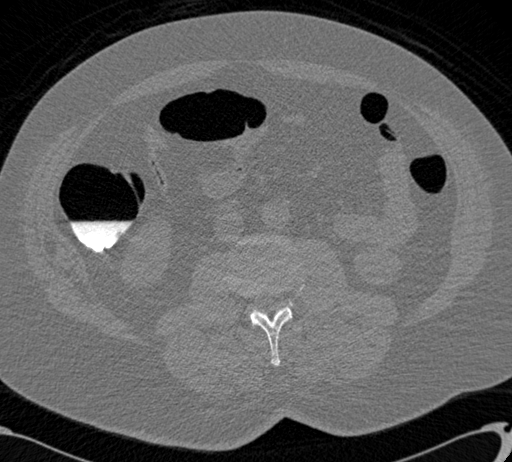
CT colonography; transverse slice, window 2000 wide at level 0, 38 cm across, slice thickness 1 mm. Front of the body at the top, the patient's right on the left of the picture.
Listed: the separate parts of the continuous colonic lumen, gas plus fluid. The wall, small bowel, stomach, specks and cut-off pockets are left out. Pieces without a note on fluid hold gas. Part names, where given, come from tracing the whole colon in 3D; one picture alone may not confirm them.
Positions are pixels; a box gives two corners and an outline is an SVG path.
Patient supine (lying on the back): fluid settles along the back wall.
The slice lies about 6 cm above the top of the iliac crests. The open lumen of the colon shows in 4 places.
1. Ascending colon, on the patient's right: x1=60 y1=164 x2=137 y2=252; 4.9 cm wide; fluid fills about 30%, tagged bright, near 1100 HU, up to 25 mm deep, fluid at x1=71 y1=219 x2=131 y2=252.
2. Ascending colon, on the patient's right: x1=131 y1=174 x2=144 y2=200; 0.6 cm wide.
3. Transverse colon, on the patient's right: x1=160 y1=90 x2=265 y2=140; 3.5 cm wide.
4. Descending colon, on the patient's left: x1=410 y1=155 x2=445 y2=192; 2.3 cm wide.